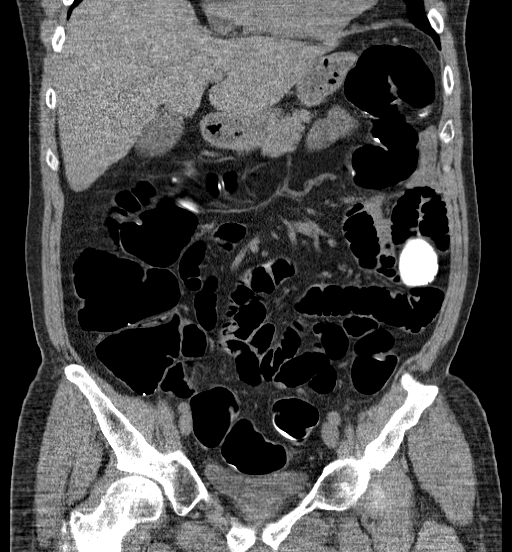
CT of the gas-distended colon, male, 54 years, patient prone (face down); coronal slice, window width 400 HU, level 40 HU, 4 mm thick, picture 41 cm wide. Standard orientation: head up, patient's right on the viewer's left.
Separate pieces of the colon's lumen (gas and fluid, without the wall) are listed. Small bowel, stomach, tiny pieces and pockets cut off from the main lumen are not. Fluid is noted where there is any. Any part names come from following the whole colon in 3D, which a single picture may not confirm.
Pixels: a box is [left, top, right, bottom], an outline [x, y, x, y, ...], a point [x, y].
The open lumen of the colon shows in 11 places.
1. Cecum-ascending junction, on the patient's right: [74, 254, 178, 330]; 4.6 cm wide.
2. Cecum, on the patient's right: outline [173, 322, 178, 337, 176, 355, 168, 351, 164, 353, 163, 357, 171, 361, 164, 366, 156, 385, 149, 392, 137, 390, 116, 375, 98, 355, 98, 346, 111, 336]; 4.3 cm wide.
3. Transverse colon, on the patient's right: [119, 193, 136, 209]; 1.1 cm wide.
4. Transverse colon, on the patient's right: [123, 206, 194, 266]; 3.6 cm wide.
5. Sigmoid colon near the rectum, on the patient's right: [192, 388, 232, 445]; 2.6 cm wide.
6. Sigmoid colon, near the midline: outline [243, 421, 248, 423, 266, 444, 283, 449, 284, 462, 280, 467, 252, 473, 241, 470, 227, 460, 223, 454, 224, 445, 230, 433]; 3.1 cm wide.
7. Sigmoid colon, on the patient's left: outline [291, 399, 309, 405, 317, 412, 315, 423, 304, 426, 298, 432, 299, 437, 293, 436, 282, 428, 282, 409, 277, 405, 281, 400, 286, 401]; 2.3 cm wide; gas, with bright residue at its wall.
8. Left colic (splenic) flexure running into the transverse colon, on the patient's left: outline [382, 46, 402, 47, 417, 55, 429, 74, 431, 90, 428, 101, 416, 102, 402, 96, 401, 86, 393, 75, 389, 71, 385, 74, 385, 92, 391, 98, 385, 104, 415, 136, 412, 146, 416, 157, 406, 176, 371, 186, 359, 182, 353, 156, 364, 147, 390, 151, 374, 132, 379, 126, 377, 121, 385, 117, 349, 99, 345, 83, 361, 56]; 3.2 cm wide.
9. Junction of the sigmoid and descending colon, on the patient's left: [352, 356, 395, 392]; 2.5 cm wide.
10. Junction of the sigmoid and descending colon, on the patient's left: [356, 332, 390, 352]; 1.3 cm wide.
11. Descending colon, on the patient's left: [400, 240, 436, 284]; 2.9 cm wide; filled with fluid, tagged (1040 HU).